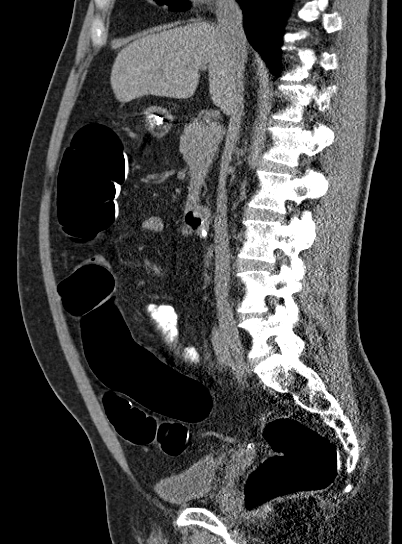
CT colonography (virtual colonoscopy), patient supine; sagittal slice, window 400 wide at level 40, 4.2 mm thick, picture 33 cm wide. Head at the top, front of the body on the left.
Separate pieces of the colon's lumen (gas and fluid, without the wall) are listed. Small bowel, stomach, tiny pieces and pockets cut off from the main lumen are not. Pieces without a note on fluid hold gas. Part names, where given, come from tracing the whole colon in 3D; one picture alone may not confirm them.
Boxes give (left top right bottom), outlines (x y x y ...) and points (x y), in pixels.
The plane lies 2 cm right of the midline. 6 separate pieces of colon lumen.
Transverse colon at (58 125 123 236): 4.1 cm wide, a little fluid, tagged (990 HU), up to 5 mm deep, fluid at (114 184 119 198) and (114 204 117 215). Sigmoid colon at outline (86 266 103 268 111 276 113 284 111 290 92 307 81 313 75 313 66 306 73 305 76 300 61 293 58 286): 3.0 cm wide. Sigmoid colon at outline (109 301 140 348 204 388 209 400 204 416 190 421 160 412 98 377 86 356 83 323 89 313): 4.2 cm wide. Sigmoid colon at outline (108 393 127 402 129 411 135 408 142 412 146 419 150 418 153 421 154 433 149 441 143 443 135 442 116 429 108 416 105 406 104 397): 2.4 cm wide. Sigmoid colon at (162 425 185 453): 1.4 cm wide. Rectum near the sigmoid colon at outline (278 421 293 422 327 442 338 454 339 469 324 486 282 491 249 506 247 487 253 475 270 459 286 456 285 451 275 450 266 436 268 427): 4.2 cm wide, a little fluid, contrast-tagged, about 320 HU, up to 4 mm deep, fluid at (335 452 339 470).